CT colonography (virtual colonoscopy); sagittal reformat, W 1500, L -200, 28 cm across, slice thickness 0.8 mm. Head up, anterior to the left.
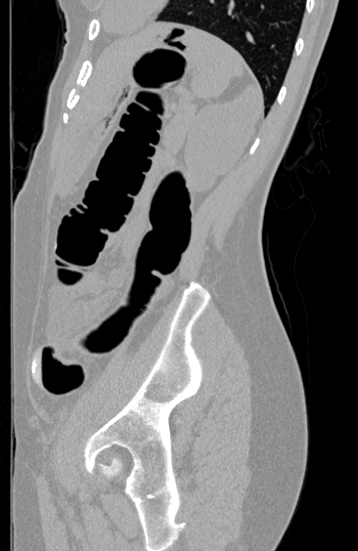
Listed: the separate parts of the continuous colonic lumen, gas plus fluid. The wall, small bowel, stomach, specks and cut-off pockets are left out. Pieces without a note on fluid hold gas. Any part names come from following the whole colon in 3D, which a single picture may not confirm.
In pixels: boxes by their left, top, right and bottom edges, outlines as x,y pairs in turn, points as (x, y).
Patient prone: fluid settles along the anterior wall.
The plane lies 7 cm left of the midline. 5 separate pieces of colon lumen.
1. Sigmoid colon: outline (44,348,50,348,51,356,63,366,79,366,83,376,81,383,61,393,55,393,44,385,38,385,31,369,35,354,39,349,43,350); 2.3 cm wide; fluid fills about 20%, contrast-tagged, about 250 HU, up to 10 mm deep, fluid at (l=31, t=349, r=43, b=385).
2. Transverse colon: outline (139,92,156,94,161,101,162,112,156,114,160,120,160,127,155,130,158,140,148,143,154,149,146,157,150,160,149,168,141,172,144,177,137,193,126,194,132,198,132,204,119,227,98,229,107,237,95,260,85,265,68,261,56,253,59,227,65,216,72,216,72,209,80,214,85,212,78,205,88,208,83,202,86,190,91,181,100,179,96,175,99,164,116,133,125,131,120,122,124,114,130,114,129,105,133,102,151,111,136,99); 3.4 cm wide.
3. Transverse colon: (l=58, t=269, r=81, b=284); 1.1 cm wide.
4. Descending colon near the sigmoid colon: outline (176,172,184,180,189,198,187,245,171,271,150,270,159,283,122,339,108,350,92,351,85,345,88,336,130,303,138,252,153,228,153,198,162,181); 3.2 cm wide.
5. Splenic flexure: (l=134, t=49, r=184, b=87); 2.6 cm wide.